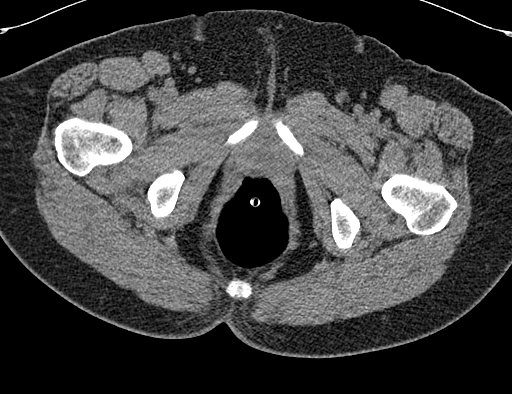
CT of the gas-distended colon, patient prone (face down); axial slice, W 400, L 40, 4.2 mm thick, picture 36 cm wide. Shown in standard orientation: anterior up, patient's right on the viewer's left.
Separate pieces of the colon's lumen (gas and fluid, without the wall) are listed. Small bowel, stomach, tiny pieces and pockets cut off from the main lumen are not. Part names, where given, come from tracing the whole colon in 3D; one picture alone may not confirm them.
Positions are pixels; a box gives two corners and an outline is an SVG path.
Level: about 16 cm below the top of the iliac crests. Colon lumen: one piece.
1. Rectum, near the midline: x1=219 y1=179 x2=285 y2=265; 4.3 cm wide; filled with gas.